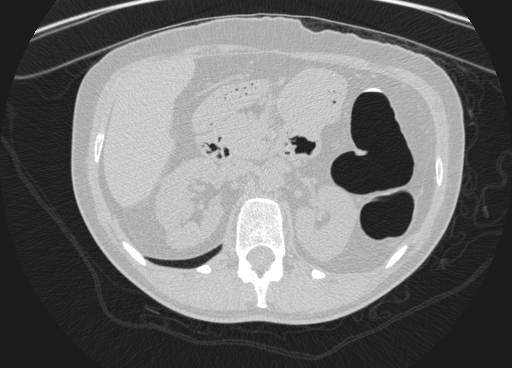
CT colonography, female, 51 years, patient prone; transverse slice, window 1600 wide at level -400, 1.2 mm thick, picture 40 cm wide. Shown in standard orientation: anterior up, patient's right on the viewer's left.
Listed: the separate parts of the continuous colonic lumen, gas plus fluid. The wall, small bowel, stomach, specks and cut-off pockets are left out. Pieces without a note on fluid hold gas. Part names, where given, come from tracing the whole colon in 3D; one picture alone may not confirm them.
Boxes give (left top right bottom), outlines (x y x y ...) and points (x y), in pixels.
The slice lies about 12 cm above the top of the iliac crests. The open lumen of the colon shows in 2 places.
Transverse colon, on the patient's left, at outline (368 88 379 89 386 98 413 163 407 182 356 193 335 182 331 168 342 154 368 153 356 145 351 132 354 104): 3.7 cm wide, a little fluid, contrast-tagged, about 530 HU, up to 4 mm deep, fluid at (365 88 380 92). Descending colon, on the patient's left, at (361 192 412 238): 3.0 cm wide.